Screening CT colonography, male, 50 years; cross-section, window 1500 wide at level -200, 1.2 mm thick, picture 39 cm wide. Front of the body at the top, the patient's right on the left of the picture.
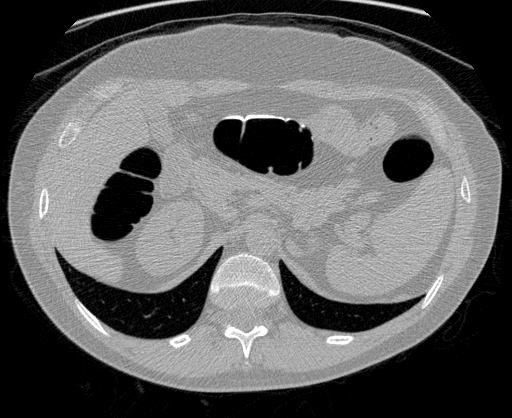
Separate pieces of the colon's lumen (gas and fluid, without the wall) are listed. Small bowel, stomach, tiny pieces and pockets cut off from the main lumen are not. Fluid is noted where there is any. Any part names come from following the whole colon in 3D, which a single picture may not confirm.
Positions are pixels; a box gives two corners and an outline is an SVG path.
The fluid lies against the front wall of the bowel, so the patient is prone.
Level: about 16 cm above the top of the iliac crests. 4 separate pieces of colon lumen.
Colonic loop, on the patient's right, at x1=92 y1=173 x2=152 y2=239: 3.3 cm wide. Colonic loop, on the patient's right, at x1=120 y1=149 x2=160 y2=178: 2.0 cm wide. Colonic loop, near the midline, at x1=214 y1=114 x2=312 y2=174: 4.1 cm wide, fluid fills about 5%, tagged (780 HU), up to 7 mm deep, fluid at x1=224 y1=114 x2=270 y2=122 and x1=280 y1=117 x2=290 y2=122. Colonic loop, on the patient's left, at x1=383 y1=139 x2=432 y2=181: 3.0 cm wide.
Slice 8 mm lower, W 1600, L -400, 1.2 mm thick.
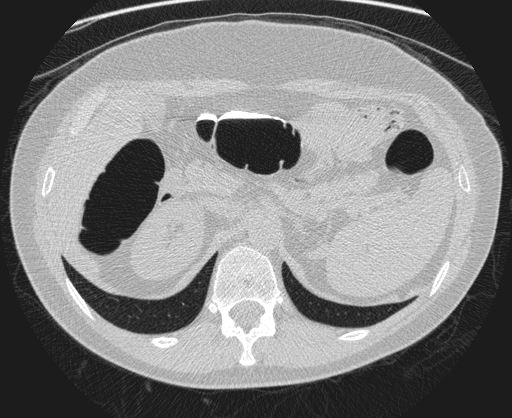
The open lumen of the colon shows in 3 places.
Colonic loop, on the patient's right, at outline M142 139L154 143L163 159L162 176L153 182L158 186L153 206L129 236L118 240L114 249L101 254L94 252L79 237L82 230H87L82 223L86 201L116 154L131 141Z: 4.6 cm wide. Colonic loop, across the midline, at x1=197 y1=111 x2=299 y2=173: 4.0 cm wide, about 10% fluid, contrast-tagged, about 1010 HU, up to 10 mm deep, fluid at x1=199 y1=111 x2=275 y2=123. Colonic loop, on the patient's left, at x1=386 y1=130 x2=432 y2=173: 3.0 cm wide.
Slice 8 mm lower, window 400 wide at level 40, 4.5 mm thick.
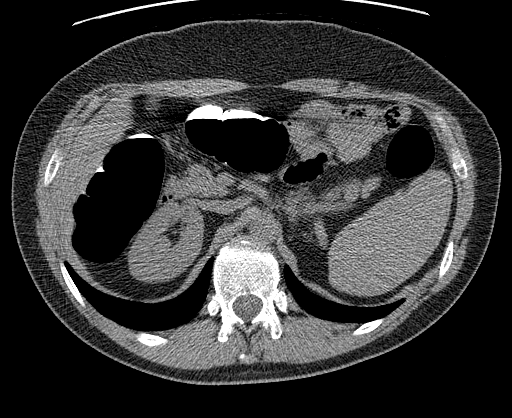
Colon lumen: 3 pieces.
Colonic loop, on the patient's right, at outline M134 139L154 140L162 154V175L153 207L114 256L102 260L89 258L73 244L79 199L92 197L87 190L96 174L107 173L108 155L119 144Z: 4.4 cm wide, gas-filled; some tagged residue lies along the wall. Colonic loop, near the midline, at x1=188 y1=105 x2=286 y2=170: 4.1 cm wide, about 15% fluid, tagged (1170 HU), up to 14 mm deep, fluid at x1=189 y1=105 x2=269 y2=123. Colonic loop, on the patient's left, at x1=388 y1=127 x2=432 y2=176: 2.9 cm wide.